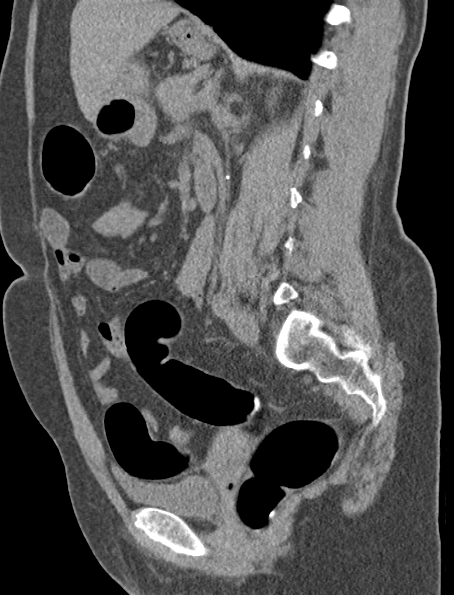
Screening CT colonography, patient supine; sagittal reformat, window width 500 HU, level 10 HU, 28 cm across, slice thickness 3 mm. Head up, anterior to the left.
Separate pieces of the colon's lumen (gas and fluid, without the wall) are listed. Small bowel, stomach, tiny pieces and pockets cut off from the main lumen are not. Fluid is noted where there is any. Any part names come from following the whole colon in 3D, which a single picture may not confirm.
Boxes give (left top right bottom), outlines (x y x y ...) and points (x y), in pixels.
The plane lies 3 cm left of the midline. The open lumen of the colon shows in 4 places.
Transverse colon at (43 126 93 193): 3.0 cm wide. Sigmoid colon at outline (116 405 134 408 143 420 146 434 152 443 167 444 174 449 180 460 180 467 175 472 159 477 139 476 120 463 106 427 106 416 110 408): 2.3 cm wide. Sigmoid colon at outline (147 302 165 303 178 319 173 333 158 335 153 340 165 348 158 366 175 361 224 381 232 389 255 398 255 409 251 407 241 421 214 423 193 417 159 392 139 371 126 341 130 315): 2.6 cm wide, a trace of fluid. Rectum at outline (297 422 328 428 335 439 335 450 323 471 304 484 274 482 282 495 260 526 248 523 239 506 245 483 261 478 254 471 254 458 273 432): 3.6 cm wide.